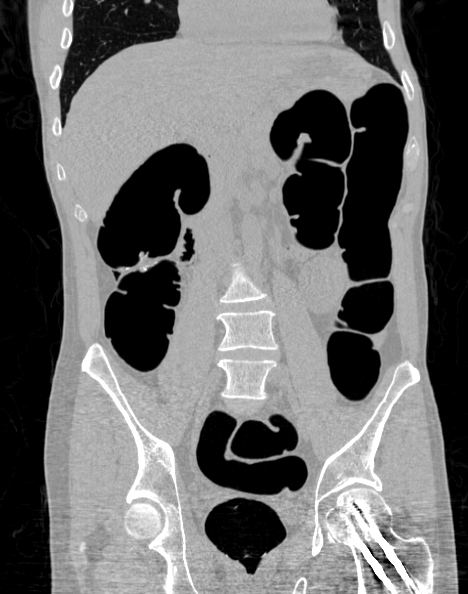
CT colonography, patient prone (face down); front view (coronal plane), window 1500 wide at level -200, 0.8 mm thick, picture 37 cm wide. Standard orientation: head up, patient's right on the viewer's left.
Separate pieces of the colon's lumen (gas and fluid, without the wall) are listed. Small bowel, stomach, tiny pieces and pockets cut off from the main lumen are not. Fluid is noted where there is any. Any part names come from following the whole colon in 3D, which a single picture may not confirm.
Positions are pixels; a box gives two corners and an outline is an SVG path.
The open lumen of the colon shows in 9 places.
| Part | Side | Place | Width |
| --- | --- | --- | --- |
| right colic (hepatic) flexure running into the ascending colon | on the patient's right | outline M173 144L190 145L204 159L209 185L205 203L194 213L184 212L179 205L181 188L177 187L172 201L180 226L171 251L149 256L148 250H140L132 265L108 264L98 248L99 231L105 226L107 211L133 173L155 153Z | 5.2 cm |
| ascending colon | on the patient's right | x1=105 y1=260 x2=179 y2=371 | 4.7 cm |
| sigmoid colon | across the midline | outline M213 412H221L235 421L224 447L226 461L251 465L297 457L306 468V477L299 488L291 490L284 485L277 493L260 494L222 485L209 478L198 464L197 448L205 421Z | 2.5 cm |
| rectum | near the midline | outline M233 499L253 500L266 505L278 517L285 531L280 542L259 556L253 573H248L243 563L219 549L205 530L210 512Z | 4.6 cm |
| sigmoid colon | near the midline | x1=231 y1=415 x2=297 y2=458 | 2.9 cm |
| transverse colon | on the patient's left | outline M315 90L329 92L339 100L350 134L349 153L342 162L308 159L337 167L343 175L333 241L323 248L308 247L297 239L298 229L291 219L300 215L289 214L283 201L286 180L294 174L302 175L296 165L305 143L312 141L310 134H298L286 159L276 153L270 139L279 114Z | 3.8 cm |
| sigmoid-descending junction | on the patient's left | x1=327 y1=332 x2=379 y2=399 | 3.8 cm |
| descending colon running into the left colic (splenic) flexure | on the patient's left | x1=338 y1=84 x2=407 y2=280 | 4.2 cm |
| descending colon | on the patient's left | x1=338 y1=282 x2=392 y2=333 | 3.6 cm |